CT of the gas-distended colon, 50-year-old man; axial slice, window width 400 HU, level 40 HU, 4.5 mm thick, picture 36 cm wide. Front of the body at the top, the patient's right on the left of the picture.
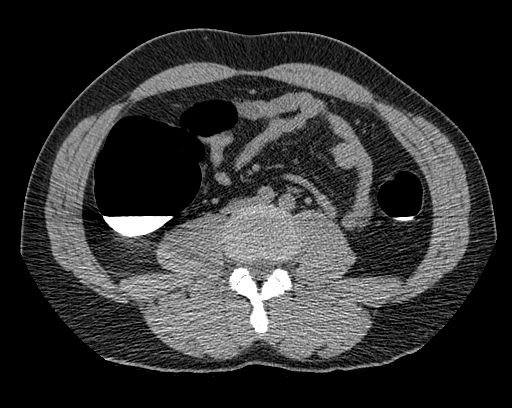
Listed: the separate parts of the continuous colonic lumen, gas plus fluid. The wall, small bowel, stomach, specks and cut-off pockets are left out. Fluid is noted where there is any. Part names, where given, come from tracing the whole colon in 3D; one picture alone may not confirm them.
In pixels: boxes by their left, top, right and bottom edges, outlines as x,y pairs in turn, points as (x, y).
The fluid lies against the posterior wall of the bowel, so the patient is supine (lying on the back).
Level: about 2 cm above the iliac crests. The open lumen of the colon shows in 3 places.
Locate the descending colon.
On the patient's left, (l=379, t=173, r=420, b=215), 2.2 cm wide, gas, with bright residue at its wall.
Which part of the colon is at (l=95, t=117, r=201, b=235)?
Cecum near the ascending colon, 5.9 cm wide, 10% of it is fluid, tagged bright, near 1510 HU, up to 16 mm deep, fluid at (l=104, t=213, r=171, b=235).
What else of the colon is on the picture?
Transverse colon, on the patient's right, (l=189, t=104, r=233, b=133), 1.9 cm wide.